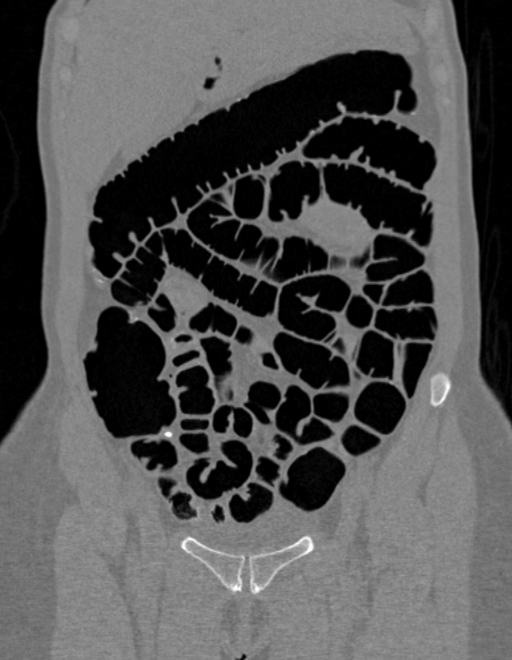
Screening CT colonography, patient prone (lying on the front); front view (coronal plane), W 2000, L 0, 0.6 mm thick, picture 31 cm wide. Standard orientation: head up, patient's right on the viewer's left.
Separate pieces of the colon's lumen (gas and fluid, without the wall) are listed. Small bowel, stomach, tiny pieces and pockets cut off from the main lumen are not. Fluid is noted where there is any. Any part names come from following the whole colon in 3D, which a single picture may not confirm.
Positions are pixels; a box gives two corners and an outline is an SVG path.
Colon lumen: 5 pieces.
Cecum, on the patient's right, at x1=84 y1=307 x2=175 y2=437: 4.0 cm wide. Splenic flexure running into the transverse colon, across the midline, at outline M361 51L402 57L415 97L412 108H398L400 88L393 90L392 107L384 113L351 111L338 100V115L319 119L290 151L275 149L271 163L260 161L258 168L247 163L244 172L235 167V176L222 171L224 183L212 188L206 180L207 191L196 184L201 196L184 212L171 196L172 220L157 227L147 216L150 229L143 239L127 233L131 252L111 253L120 263L113 276L97 268L89 229L103 221L94 213L102 186L118 174L124 178L132 162H142L151 148L167 138L174 141L176 133L209 114L229 112L251 93L319 61Z: 3.8 cm wide. Sigmoid colon, on the patient's left, at outline M314 448H322L338 459L343 464L344 471L326 501L314 509L307 510L284 497L280 486L282 483L287 485L288 471L295 460Z: 2.9 cm wide. Sigmoid colon, on the patient's left, at outline M354 426L367 432L368 434L375 436L378 439L375 445L356 454L351 453L346 449L343 443L344 435L348 428Z: 1.4 cm wide. Junction of the sigmoid and descending colon, on the patient's left, at x1=355 y1=382 x2=404 y2=433: 2.6 cm wide.